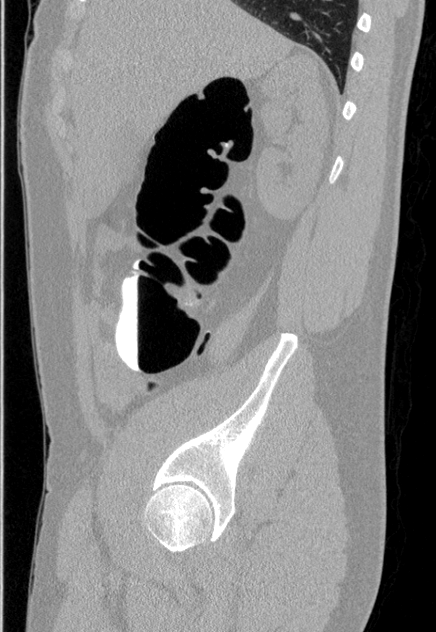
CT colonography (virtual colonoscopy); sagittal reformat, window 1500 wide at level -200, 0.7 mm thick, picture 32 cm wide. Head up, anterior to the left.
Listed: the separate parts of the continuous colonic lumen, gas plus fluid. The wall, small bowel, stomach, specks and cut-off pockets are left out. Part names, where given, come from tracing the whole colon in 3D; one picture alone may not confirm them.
Boxes give (left top right bottom), outlines (x y x y ...) and points (x y), in pixels.
The fluid lies against the anterior wall of the bowel, so the patient is prone (face down).
The plane lies 7 cm right of the midline. The open lumen of the colon shows in 5 places.
Cecum near the ascending colon at (116 253 199 372): 5.4 cm wide, fluid fills about 30%, tagged bright, near 750 HU, up to 19 mm deep, fluid at (133 260 141 269) and (116 274 140 370). Transverse colon running into the right colic (hepatic) flexure at outline (222 78 238 80 244 87 248 101 242 109 245 113 250 110 252 134 249 152 242 160 229 158 234 145 230 138 218 143 219 153 212 148 206 150 212 159 227 166 226 178 217 188 199 188 201 194 212 197 202 206 205 213 201 223 176 240 162 244 138 225 136 208 148 158 156 144 155 136 180 103 193 95 204 100 204 89): 4.8 cm wide, gas only. Transverse colon at (139 234 155 246): 0.5 cm wide, no fluid. Ascending colon at (180 237 229 283): 2.0 cm wide, filled with gas. Ascending colon at outline (227 197 232 197 237 200 244 222 240 235 235 241 226 239 210 225 215 213 219 209 229 213 234 212 225 205 224 200): 1.9 cm wide, no fluid.